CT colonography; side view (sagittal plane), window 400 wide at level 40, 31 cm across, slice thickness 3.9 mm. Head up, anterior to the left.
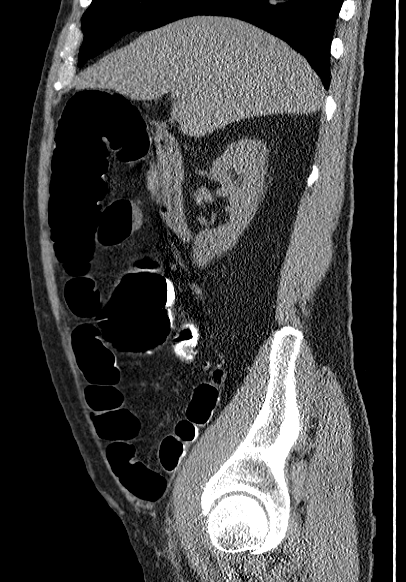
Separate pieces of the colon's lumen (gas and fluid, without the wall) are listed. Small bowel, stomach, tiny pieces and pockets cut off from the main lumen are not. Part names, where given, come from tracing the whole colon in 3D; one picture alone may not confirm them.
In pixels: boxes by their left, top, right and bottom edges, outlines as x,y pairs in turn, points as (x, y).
Position: supine (lying on the back), as the fluid layers on the back side.
The plane lies 7 cm right of the midline. Colon lumen: 3 pieces.
| Part | Place | Width | Content |
| --- | --- | --- | --- |
| transverse colon running into the hepatic flexure | outline (92,91,127,101,143,122,148,143,142,155,123,159,119,153,131,139,114,148,107,135,99,136,105,163,98,177,104,191,94,204,99,207,88,242,91,251,86,261,67,262,60,260,56,250,55,245,63,242,52,238,53,231,59,230,50,223,49,216,55,173,52,162,61,146,56,136,68,103,79,93) | 3.8 cm | no fluid |
| transverse colon | (l=68, t=265, r=85, b=271) | 0.6 cm | no fluid |
| cecum | (l=102, t=274, r=173, b=349) | 3.8 cm | fluid fills about 5%, contrast-tagged, about 1020 HU, up to 8 mm deep, fluid at (l=164, t=279, r=173, b=306) |